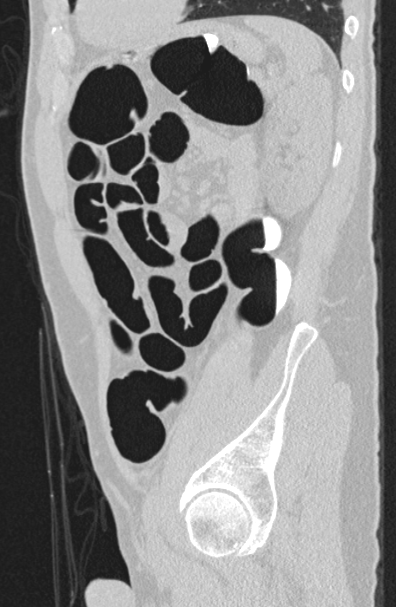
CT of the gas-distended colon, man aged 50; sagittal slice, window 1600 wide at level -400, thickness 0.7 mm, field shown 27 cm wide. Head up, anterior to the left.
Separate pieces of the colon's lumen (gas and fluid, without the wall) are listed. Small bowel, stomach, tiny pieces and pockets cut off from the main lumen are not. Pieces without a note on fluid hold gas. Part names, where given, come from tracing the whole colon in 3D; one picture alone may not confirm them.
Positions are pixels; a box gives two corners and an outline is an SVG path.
Patient supine (lying on the back): fluid settles along the posterior wall.
The plane lies 7 cm left of the midline. 4 separate pieces of colon lumen.
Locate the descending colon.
Descending colon running into the left colic (splenic) flexure, outline M205 34L217 39L207 48L208 52L212 54L223 47L244 64L246 79L259 90L262 112L255 121L231 124L206 117L182 101L186 89L173 92L153 72L151 60L161 47Z, 4.1 cm wide, a little fluid, tagged bright, near 1440 HU, up to 10 mm deep, fluid at x1=203 y1=34 x2=217 y2=47; outline M265 218L277 224L278 241L274 247H252L250 252L266 254L284 263L289 270L290 285L278 318L257 325L239 313L242 300L253 288L234 284L224 259L223 244L237 229L263 222Z, 2.7 cm wide, fluid fills about 25%, tagged (1040 HU), up to 12 mm deep, fluid at x1=261 y1=218 x2=279 y2=248 and x1=273 y1=259 x2=290 y2=318.
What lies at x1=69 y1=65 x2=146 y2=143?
Transverse colon, 3.8 cm wide.
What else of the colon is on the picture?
Sigmoid colon near the descending colon, outline M134 371H151L170 380L180 378L184 383V392L178 401L171 399L160 410L149 398L145 400L148 411L163 426L164 439L155 454L140 462L121 454L112 434L107 405L112 381L124 379Z, 3.3 cm wide.